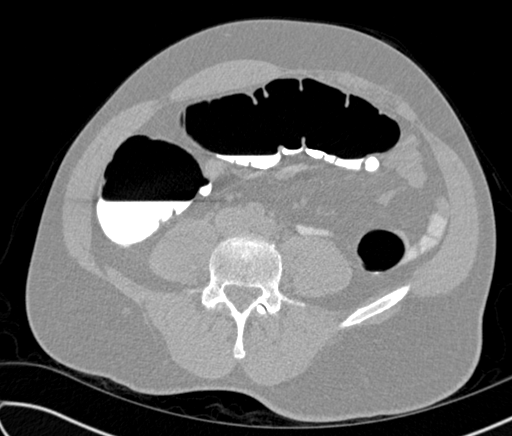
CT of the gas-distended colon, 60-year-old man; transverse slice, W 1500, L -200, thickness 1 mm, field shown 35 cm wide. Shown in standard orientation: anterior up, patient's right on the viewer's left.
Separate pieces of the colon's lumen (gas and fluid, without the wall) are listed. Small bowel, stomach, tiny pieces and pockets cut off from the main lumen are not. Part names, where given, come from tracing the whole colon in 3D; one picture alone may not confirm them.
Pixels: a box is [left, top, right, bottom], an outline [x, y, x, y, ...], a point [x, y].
The fluid lies against the back wall of the bowel, so the patient is supine.
Height: at the iliac crests. Colon lumen: 3 pieces.
| Part | Side | Place | Width | Content |
| --- | --- | --- | --- | --- |
| ascending colon | on the patient's right | [101, 136, 208, 246] | 5.6 cm | about 35% fluid, contrast-tagged, about 950 HU, up to 34 mm deep, fluid at [101, 197, 190, 246] |
| transverse colon | across the midline | [186, 79, 399, 171] | 4.4 cm | fluid fills about 10%, contrast-tagged, about 980 HU, fluid at outline [279, 145, 283, 145, 288, 149, 300, 147, 317, 149, 341, 158, 358, 158, 376, 152, 376, 169, 368, 171, 363, 164, 357, 169, 348, 168, 329, 162, 323, 157, 314, 157, 304, 150, 282, 154, 274, 165, 267, 168, 260, 168, 251, 164, 244, 165, 215, 155, 215, 152, 230, 155, 273, 154, 278, 150] |
| descending colon near the sigmoid colon | on the patient's left | [358, 230, 403, 270] | 2.7 cm | filled with gas |